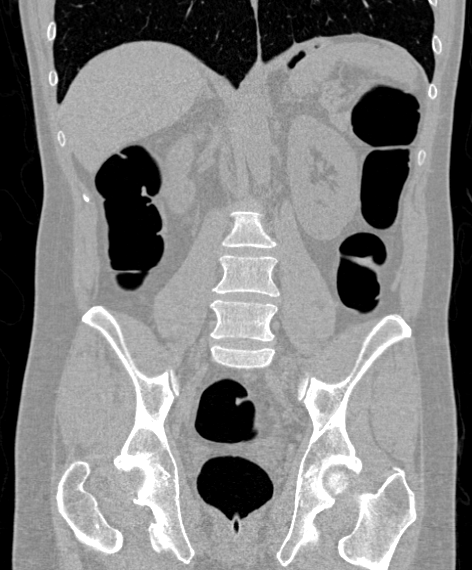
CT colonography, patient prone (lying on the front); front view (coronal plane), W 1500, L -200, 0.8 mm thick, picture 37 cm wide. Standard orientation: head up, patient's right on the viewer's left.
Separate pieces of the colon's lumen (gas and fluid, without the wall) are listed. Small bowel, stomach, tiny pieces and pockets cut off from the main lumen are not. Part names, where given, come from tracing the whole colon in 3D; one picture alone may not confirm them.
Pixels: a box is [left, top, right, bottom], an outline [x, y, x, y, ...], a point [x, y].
The open lumen of the colon shows in 7 places.
1. Colon, on the patient's right: [95, 145, 162, 289]; 3.8 cm wide; no fluid.
2. Colon, near the midline: [195, 380, 255, 442]; 3.4 cm wide; gas only.
3. Rectum, near the midline: [197, 456, 272, 519]; 4.3 cm wide; filled with gas.
4. Colon, on the patient's left: [337, 258, 378, 311]; 3.1 cm wide; no fluid.
5. Colon, on the patient's left: [340, 233, 385, 263]; 1.8 cm wide; no fluid.
6. Colon, on the patient's left: [352, 87, 419, 145]; 4.5 cm wide; no fluid.
7. Colon, on the patient's left: [361, 149, 408, 228]; 3.4 cm wide; gas only.